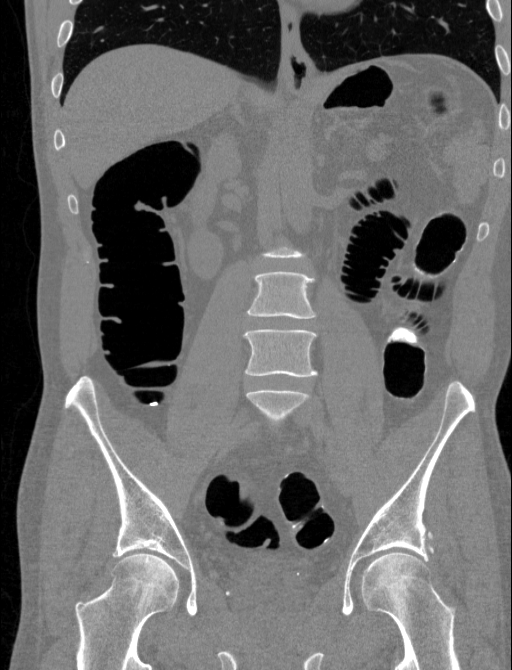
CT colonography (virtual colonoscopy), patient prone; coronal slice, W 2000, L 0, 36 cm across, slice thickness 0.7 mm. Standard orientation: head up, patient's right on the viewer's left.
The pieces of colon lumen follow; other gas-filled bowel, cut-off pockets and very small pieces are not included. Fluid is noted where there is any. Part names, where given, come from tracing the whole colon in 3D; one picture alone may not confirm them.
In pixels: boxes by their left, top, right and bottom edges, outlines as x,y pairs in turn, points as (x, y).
7 separate pieces of colon lumen.
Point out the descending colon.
Descending colon near the sigmoid colon, on the patient's left, (l=384, t=327, r=423, b=397), 2.8 cm wide, fluid fills about 20%, tagged (1190 HU), fluid at (l=387, t=327, r=418, b=343); on the patient's left, (l=416, t=215, r=464, b=272), 2.6 cm wide.
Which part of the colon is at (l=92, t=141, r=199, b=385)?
Hepatic flexure running into the ascending colon, 4.6 cm wide.
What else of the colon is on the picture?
Ascending colon near the cecum, on the patient's right, (l=136, t=391, r=161, b=402), 0.8 cm wide.
Sigmoid colon, on the patient's right, outline (218,476,225,477,228,482,236,482,238,485,239,502,246,504,251,509,246,520,237,525,227,524,223,516,212,515,207,508,206,499,209,485), 2.2 cm wide.
Sigmoid colon, near the midline, (l=280, t=473, r=318, b=520), 2.5 cm wide.
Sigmoid colon, on the patient's left, outline (318,509,321,509,320,512,326,514,330,518,333,524,333,530,320,544,313,547,305,547,297,540,297,534,305,524,312,519,310,517,312,513), 1.7 cm wide.